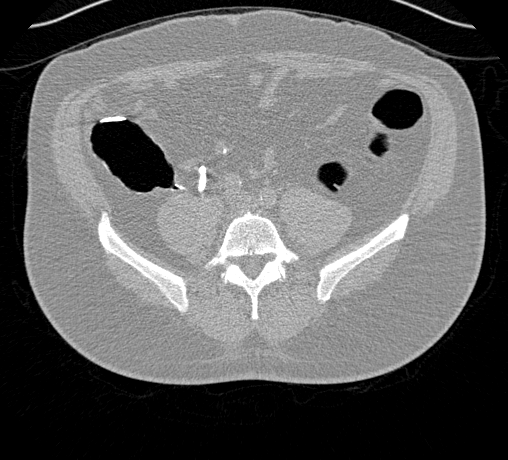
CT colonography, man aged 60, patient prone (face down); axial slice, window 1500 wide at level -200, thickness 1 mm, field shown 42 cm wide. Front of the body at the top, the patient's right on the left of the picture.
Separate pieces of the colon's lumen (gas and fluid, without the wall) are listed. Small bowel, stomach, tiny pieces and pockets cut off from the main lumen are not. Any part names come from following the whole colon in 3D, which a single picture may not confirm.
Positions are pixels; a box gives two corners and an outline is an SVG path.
Level: about 2 cm below the iliac crests. The open lumen of the colon shows in 4 places.
1. Cecum, on the patient's right: outline M112 117H123L137 125L159 148L173 173L168 187L155 185L147 191L133 189L113 174L106 161L94 151L91 140L93 128L102 119Z; 4.1 cm wide; under 5% fluid, contrast-tagged, about 2170 HU, up to 5 mm deep, fluid at x1=101 y1=117 x2=124 y2=122.
2. Junction of the sigmoid and descending colon, on the patient's left: x1=319 y1=163 x2=344 y2=190; 1.6 cm wide; gas only.
3. Sigmoid colon, on the patient's left: x1=370 y1=135 x2=385 y2=155; 1.0 cm wide; no fluid.
4. Sigmoid colon, on the patient's left: x1=372 y1=90 x2=421 y2=128; 3.2 cm wide; no fluid.